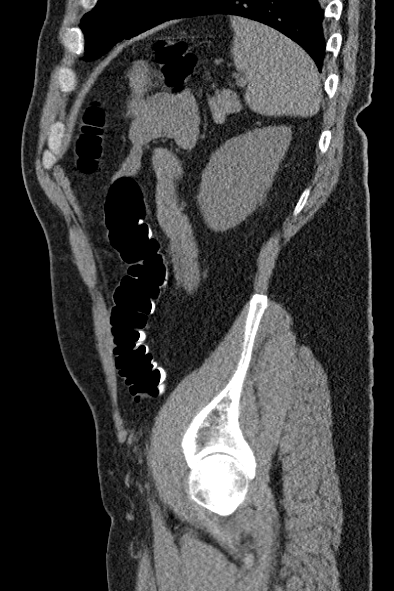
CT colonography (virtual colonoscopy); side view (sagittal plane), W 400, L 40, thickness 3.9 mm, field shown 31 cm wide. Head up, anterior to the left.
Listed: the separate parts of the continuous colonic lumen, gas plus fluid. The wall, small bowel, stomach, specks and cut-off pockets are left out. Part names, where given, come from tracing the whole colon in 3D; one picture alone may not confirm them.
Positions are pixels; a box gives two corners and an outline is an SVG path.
Patient supine: fluid settles along the back wall.
The plane lies 9 cm left of the midline. Colon lumen: 5 pieces.
1. Transverse colon: x1=77 y1=136 x2=100 y2=157; 1.4 cm wide; no fluid.
2. Transverse colon: x1=78 y1=160 x2=95 y2=171; 0.9 cm wide; gas only.
3. Transverse colon: x1=85 y1=108 x2=102 y2=124; 1.1 cm wide; filled with gas.
4. Descending colon near the sigmoid colon: outline M121 179H130L139 191L143 215L134 225H146L163 270L157 293L147 298L149 310H134L145 322L130 328L138 337L129 349L142 346L139 356L150 355L164 371L160 390L154 384L132 393L136 383H127L129 377L120 374L125 368L117 367L115 293L124 278L141 279L129 269L145 266L149 258L128 261L112 244L106 204Z; 2.8 cm wide; a little fluid, tagged bright, near 410 HU, fluid at x1=149 y1=362 x2=165 y2=390.
5. Left colic (splenic) flexure: outline M181 43H183L184 46L179 52V55L185 59L190 54L195 60L190 68V71L179 82L169 85L167 83V77L164 71L168 60L166 58L158 60L156 54Z; 1.7 cm wide; gas only.